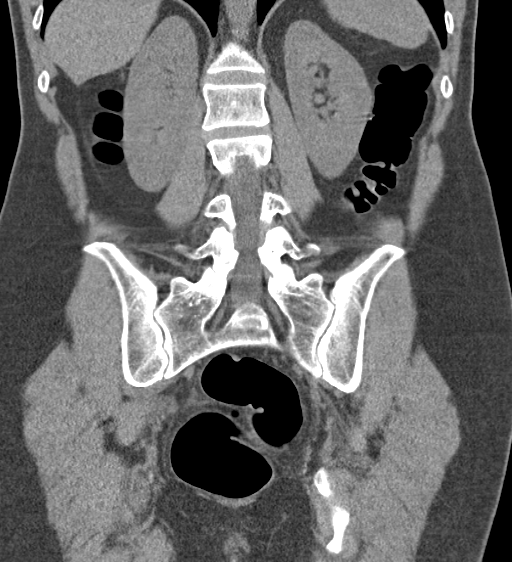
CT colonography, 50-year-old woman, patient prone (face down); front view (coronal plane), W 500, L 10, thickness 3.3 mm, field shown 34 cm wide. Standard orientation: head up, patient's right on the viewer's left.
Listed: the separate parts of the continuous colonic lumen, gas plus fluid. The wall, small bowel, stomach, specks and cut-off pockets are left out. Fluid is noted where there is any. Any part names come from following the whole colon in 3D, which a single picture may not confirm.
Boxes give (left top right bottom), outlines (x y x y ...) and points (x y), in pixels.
Colon lumen: 7 pieces.
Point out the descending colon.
On the patient's left, outline (389 67 397 67 405 74 421 67 429 78 421 90 425 99 419 121 406 136 405 157 400 162 390 161 388 164 383 158 366 160 360 145 367 125 376 122 376 92 379 85 386 84 381 75), 3.0 cm wide; on the patient's left, outline (367 167 386 169 388 172 393 173 393 185 390 186 386 184 383 180 370 177 364 172 364 169), 0.8 cm wide.
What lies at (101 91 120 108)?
Right colic (hepatic) flexure running into the ascending colon, 1.0 cm wide.
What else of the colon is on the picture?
Ascending colon near the right colic (hepatic) flexure, on the patient's right, (96 113 120 140), 1.5 cm wide.
Ascending colon near the right colic (hepatic) flexure, on the patient's right, (96 144 120 161), 1.1 cm wide.
Rectum, (172 415 270 495), 4.0 cm wide.
Sigmoid colon near the rectum, near the midline, outline (220 356 228 356 234 364 243 359 254 360 290 381 297 395 300 421 289 437 272 442 262 436 256 418 265 413 263 405 227 402 206 391 204 372), 2.7 cm wide.